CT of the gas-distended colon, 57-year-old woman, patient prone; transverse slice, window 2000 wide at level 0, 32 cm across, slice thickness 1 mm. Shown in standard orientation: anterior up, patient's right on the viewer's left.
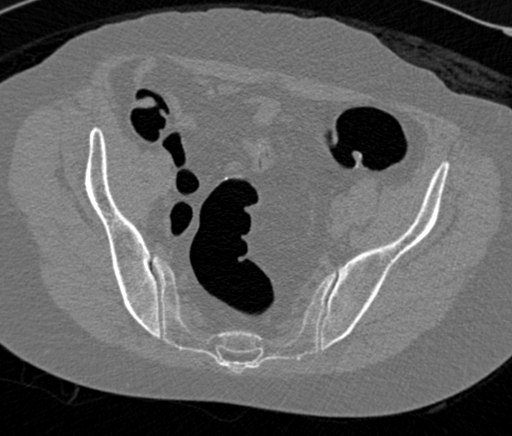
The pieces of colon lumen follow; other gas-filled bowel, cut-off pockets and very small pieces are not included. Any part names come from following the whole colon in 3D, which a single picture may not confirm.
In pixels: boxes by their left, top, right and bottom edges, outlines as x,y pairs in turn, points as (x, y).
Height: about 7 cm below the iliac crests. The open lumen of the colon shows in 2 places.
| Part | Side | Place | Width | Content |
| --- | --- | --- | --- | --- |
| sigmoid colon | near the midline | outline (229,180,248,183,257,197,242,208,250,221,246,233,240,235,246,251,236,259,239,263,250,261,269,281,272,300,260,312,249,313,210,293,199,281,190,259,202,206,217,187) | 3.0 cm | filled with gas |
| sigmoid colon near the descending colon | on the patient's left | (l=331, t=107, r=406, b=169) | 2.9 cm | gas-filled, no fluid |